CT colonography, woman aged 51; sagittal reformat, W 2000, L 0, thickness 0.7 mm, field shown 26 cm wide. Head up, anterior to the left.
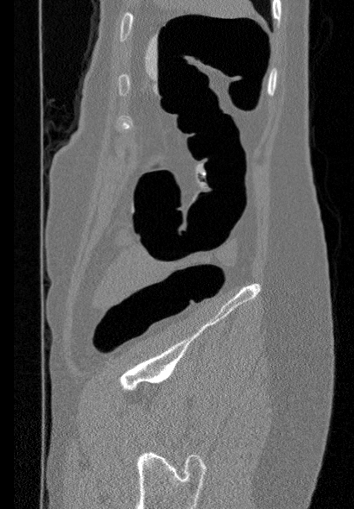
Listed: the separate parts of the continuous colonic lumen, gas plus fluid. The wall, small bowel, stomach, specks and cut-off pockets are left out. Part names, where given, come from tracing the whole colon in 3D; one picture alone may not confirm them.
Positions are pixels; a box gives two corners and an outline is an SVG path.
Patient prone: fluid settles along the front wall.
The plane lies 11 cm left of the midline. 2 separate pieces of colon lumen.
1. Sigmoid colon near the descending colon: outline M202 265L218 267L222 272L224 280L214 295L197 302L190 298L182 310L150 323L141 334L112 349L103 351L95 346L97 326L112 307L147 286L162 282L172 273Z; 2.6 cm wide; no fluid.
2. Left colic (splenic) flexure running into the transverse colon: outline M190 15L254 21L267 35L269 57L257 102L241 109L229 93L241 75L182 55L207 77L218 108L238 131L245 204L219 245L162 260L135 231L131 204L139 179L171 173L179 189V236L199 194L213 190L199 184L207 175L196 167L209 159H196L189 149L188 138L196 133L183 132L179 115L162 107L146 68L153 36L170 20Z; 4.0 cm wide; under 5% fluid, contrast-tagged, about 360 HU, up to 10 mm deep, fluid at x1=146 y1=35 x2=159 y2=93, x1=196 y1=164 x2=206 y2=174 and x1=199 y1=182 x2=209 y2=187.